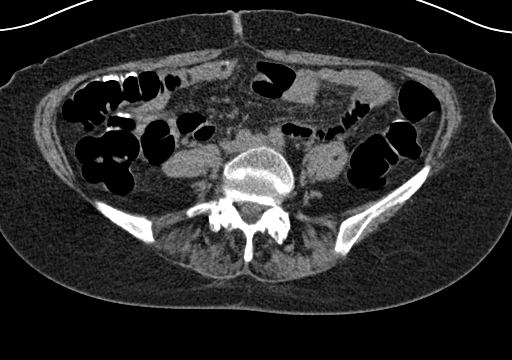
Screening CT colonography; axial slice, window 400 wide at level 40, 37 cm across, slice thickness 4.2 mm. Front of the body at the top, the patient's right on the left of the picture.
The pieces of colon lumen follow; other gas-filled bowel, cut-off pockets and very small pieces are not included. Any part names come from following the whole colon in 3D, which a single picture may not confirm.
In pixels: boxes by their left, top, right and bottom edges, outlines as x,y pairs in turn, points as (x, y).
Position: prone, as the fluid layers on the front side.
Height: about 1 cm below the iliac crests. The open lumen of the colon shows in 10 places.
Transverse colon, on the patient's right, at (l=64, t=101, r=79, b=119): 0.8 cm wide, gas-filled, no fluid. Transverse colon, on the patient's right, at outline (109,75,121,77,121,82,117,83,121,99,113,107,111,102,107,100,103,105,104,110,101,108,97,109,96,112,101,118,95,122,83,114,75,96,78,92,93,83,95,79): 1.8 cm wide, 15% of it is fluid, tagged (330 HU), up to 8 mm deep, fluid at (l=94, t=75, r=121, b=85). Upper cecum or lowest ascending colon, on the patient's right, at outline (110,132,123,133,132,136,137,142,137,152,135,156,131,157,126,153,118,153,110,149,102,148,95,155,85,159,79,157,77,147,81,141,88,139,97,141): 1.5 cm wide, no fluid. Upper cecum or lowest ascending colon, on the patient's right, at outline (106,157,118,166,126,169,132,179,132,186,129,190,125,192,117,192,112,190,102,178,90,180,86,177,84,168,91,166,102,167): 1.7 cm wide, no fluid. Cecum, on the patient's right, at (l=111, t=118, r=129, b=126): 0.4 cm wide, gas-filled, no fluid. Transverse colon, on the patient's right, at (l=123, t=73, r=138, b=99): 0.9 cm wide, fluid fills about 20%, tagged bright, near 450 HU, up to 6 mm deep, fluid at (l=123, t=73, r=136, b=80). Transverse colon, on the patient's right, at (l=140, t=73, r=158, b=97): 1.3 cm wide, gas-filled, no fluid. Junction of the sigmoid and descending colon, on the patient's left, at outline (376,136,379,136,383,140,396,159,391,162,372,145,373,150,386,164,385,169,381,173,375,174,372,178,374,180,381,180,382,183,374,187,364,183,355,183,350,178,355,173,351,163,352,157,359,147,364,144,368,145,369,141): 2.0 cm wide, filled with gas. Junction of the sigmoid and descending colon, on the patient's left, at (l=388, t=123, r=419, b=156): 1.8 cm wide, gas only. Sigmoid colon, on the patient's left, at (l=400, t=83, r=438, b=119): 2.2 cm wide, filled with gas.
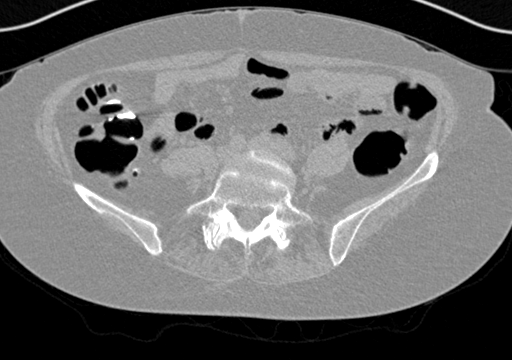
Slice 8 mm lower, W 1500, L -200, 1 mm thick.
Colon lumen: 5 pieces.
Cecum near the ascending colon, on the patient's right, at outline (115,117,117,121,123,122,135,121,136,118,140,123,142,131,139,137,134,135,127,137,114,133,109,135,121,145,135,146,135,155,119,172,117,170,102,171,98,168,90,171,86,169,76,157,76,144,83,141,101,142,106,137,104,124,112,122): 2.2 cm wide, gas, with bright residue at its wall. Transverse colon, on the patient's right, at (l=86, t=89, r=96, b=104): 0.5 cm wide, no fluid. Cecum, on the patient's right, at (l=100, t=105, r=121, b=113): 0.5 cm wide, gas, with bright residue at its wall. Junction of the sigmoid and descending colon, on the patient's left, at (l=354, t=131, r=405, b=174): 2.7 cm wide, filled with gas. Sigmoid colon, on the patient's left, at outline (401,83,406,83,408,89,416,89,418,85,422,86,435,99,435,105,417,119,410,117,411,109,407,104,403,104,401,110,397,110,395,105,395,90): 1.8 cm wide, gas-filled, no fluid.
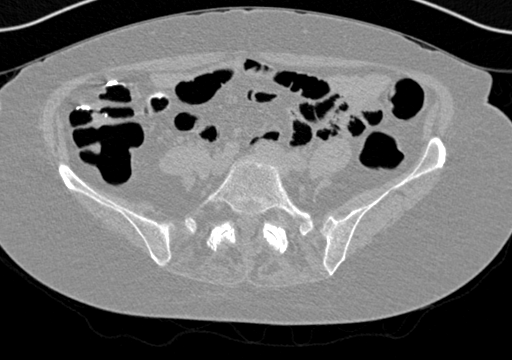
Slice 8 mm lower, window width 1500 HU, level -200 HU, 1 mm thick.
6 separate pieces of colon lumen.
Cecum, on the patient's right, at (l=70, t=111, r=91, b=125): 1.0 cm wide, gas-filled; some tagged residue lies along the wall. Cecum near the ascending colon, on the patient's right, at outline (127,123,139,125,142,141,139,145,130,145,127,149,130,168,127,179,111,183,104,179,95,163,85,161,80,155,81,152,98,155,101,152,101,142,96,140,78,146,73,133,75,130,97,130,102,126): 2.3 cm wide, filled with gas. Cecum, on the patient's right, at outline (109,81,116,81,123,84,123,88,128,91,130,99,125,101,105,97,101,98,100,95,104,95,107,92,106,84): 1.3 cm wide, 20% of it is fluid, tagged (1280 HU), up to 5 mm deep, fluid at (l=106, t=81, r=121, b=87). Cecum, on the patient's right, at (l=100, t=108, r=132, b=116): 0.6 cm wide, gas-filled, no fluid. Junction of the sigmoid and descending colon, on the patient's left, at (l=360, t=133, r=403, b=167): 2.3 cm wide, no fluid. Sigmoid colon, on the patient's left, at (l=392, t=79, r=423, b=118): 2.0 cm wide, filled with gas.